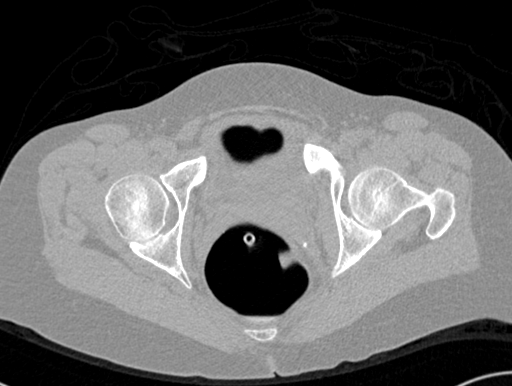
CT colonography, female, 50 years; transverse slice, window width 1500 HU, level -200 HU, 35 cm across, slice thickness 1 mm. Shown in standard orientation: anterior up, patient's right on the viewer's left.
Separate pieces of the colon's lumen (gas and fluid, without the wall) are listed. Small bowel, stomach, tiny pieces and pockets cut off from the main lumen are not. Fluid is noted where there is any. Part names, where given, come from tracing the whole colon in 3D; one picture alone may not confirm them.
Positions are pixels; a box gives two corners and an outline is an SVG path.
Position: supine (lying on the back), as the fluid layers on the posterior side.
Level: about 14 cm below the iliac crests. 2 separate pieces of colon lumen.
Rectum, across the midline, at x1=205 y1=226 x2=307 y2=323: 5.0 cm wide, fluid fills about 5%, near 120 HU, up to 7 mm deep, fluid at x1=241 y1=314 x2=281 y2=323. Sigmoid colon, near the midline, at x1=223 y1=127 x2=281 y2=160: 2.2 cm wide.